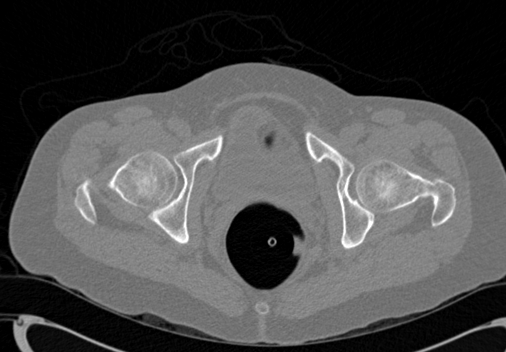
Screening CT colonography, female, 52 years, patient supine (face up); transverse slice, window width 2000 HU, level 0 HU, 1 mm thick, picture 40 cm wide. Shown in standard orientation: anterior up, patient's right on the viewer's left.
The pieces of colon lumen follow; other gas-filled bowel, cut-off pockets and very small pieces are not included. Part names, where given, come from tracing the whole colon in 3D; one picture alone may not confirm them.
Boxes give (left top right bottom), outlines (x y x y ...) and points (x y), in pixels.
The slice lies about 16 cm below the top of the iliac crests. One piece of colon lumen.
1. Rectum, near the midline: (226 204 301 288); 5.1 cm wide; no fluid.